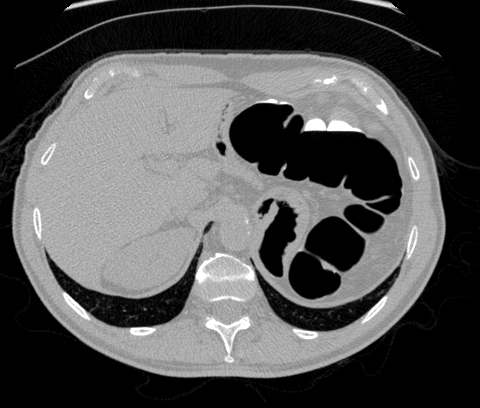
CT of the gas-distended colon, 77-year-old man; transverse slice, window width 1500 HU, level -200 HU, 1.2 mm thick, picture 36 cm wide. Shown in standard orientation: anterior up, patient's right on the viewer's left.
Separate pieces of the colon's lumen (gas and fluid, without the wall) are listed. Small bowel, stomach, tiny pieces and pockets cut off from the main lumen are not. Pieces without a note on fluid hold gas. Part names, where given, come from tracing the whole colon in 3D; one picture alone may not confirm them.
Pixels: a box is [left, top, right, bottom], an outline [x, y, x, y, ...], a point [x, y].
Patient prone: fluid settles along the anterior wall.
Level: about 12 cm above the top of the iliac crests. The open lumen of the colon shows in 4 places.
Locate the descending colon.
On the patient's left, [289, 252, 339, 298], 2.6 cm wide; descending colon running into the splenic flexure, on the patient's left, [305, 217, 363, 270], 3.1 cm wide.
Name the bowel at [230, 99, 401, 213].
Splenic flexure running into the transverse colon, 4.2 cm wide, fluid fills about 5%, contrast-tagged, about 1160 HU, up to 11 mm deep, fluid at [262, 99, 283, 104] and [305, 119, 361, 133].
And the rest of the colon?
Splenic flexure, on the patient's left, [344, 205, 383, 231], 1.6 cm wide.